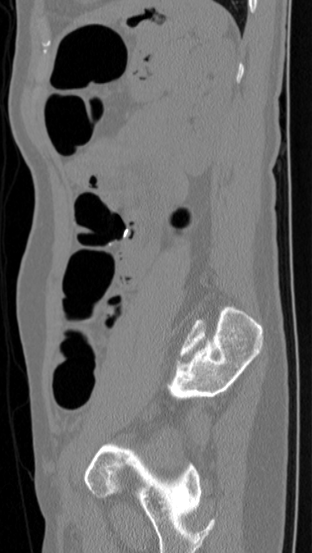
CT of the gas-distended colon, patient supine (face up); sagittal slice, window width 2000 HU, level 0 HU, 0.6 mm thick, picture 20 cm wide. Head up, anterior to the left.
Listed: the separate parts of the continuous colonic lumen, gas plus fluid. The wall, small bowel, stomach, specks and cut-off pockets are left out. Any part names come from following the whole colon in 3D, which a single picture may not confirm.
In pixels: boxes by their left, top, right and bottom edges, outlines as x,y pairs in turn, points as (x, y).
The plane lies 5 cm left of the midline. The open lumen of the colon shows in 7 places.
| Part | Place | Width | Content |
| --- | --- | --- | --- |
| transverse colon | (l=45, t=95, r=92, b=154) | 2.6 cm | filled with gas |
| left colic (splenic) flexure | (l=51, t=24, r=126, b=89) | 3.5 cm | gas only |
| sigmoid colon | (l=53, t=332, r=94, b=409) | 2.5 cm | no fluid |
| sigmoid colon | (l=63, t=250, r=113, b=318) | 2.8 cm | gas-filled, no fluid |
| transverse colon | (l=75, t=193, r=124, b=245) | 1.8 cm | gas, with bright residue at its wall |
| transverse colon | (l=91, t=99, r=101, b=119) | 0.6 cm | gas only |
| descending colon | (l=172, t=210, r=188, b=227) | 0.9 cm | gas only |